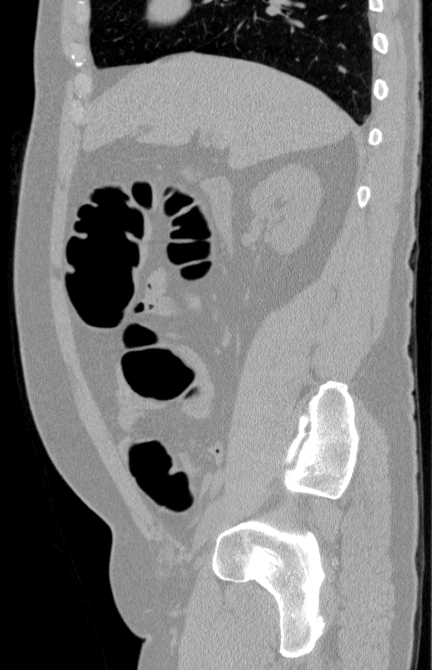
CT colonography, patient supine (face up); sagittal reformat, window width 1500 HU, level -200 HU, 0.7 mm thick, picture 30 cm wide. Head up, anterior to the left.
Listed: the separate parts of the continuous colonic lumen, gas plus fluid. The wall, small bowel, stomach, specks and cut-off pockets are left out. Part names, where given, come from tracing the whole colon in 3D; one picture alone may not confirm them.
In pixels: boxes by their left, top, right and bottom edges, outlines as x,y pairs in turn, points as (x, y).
The plane lies 5 cm right of the midline. 8 separate pieces of colon lumen.
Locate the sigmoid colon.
Outline (151,441,158,442,170,458,171,465,167,474,181,472,185,475,191,503,181,511,158,503,140,486,130,470,131,448,136,444), 2.7 cm wide, gas-filled, no fluid.
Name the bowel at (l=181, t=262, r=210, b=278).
Ascending colon, 1.0 cm wide, filled with gas.
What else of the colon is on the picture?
Transverse colon near the hepatic flexure, (l=66, t=188, r=151, b=327), 4.3 cm wide, a little fluid, not tagged, about 30 HU, up to 7 mm deep, fluid at (l=142, t=220, r=151, b=236).
Cecum, (l=122, t=349, r=193, b=399), 3.4 cm wide, filled with gas.
Cecum, (l=124, t=324, r=156, b=347), 1.5 cm wide, no fluid.
Hepatic flexure, (l=132, t=183, r=151, b=206), 1.2 cm wide, gas-filled, no fluid.
Hepatic flexure, outline (175,193,190,197,192,201,188,204,181,206,176,212,168,214,165,211,165,203), 1.1 cm wide, filled with gas.
Ascending colon near the hepatic flexure, outline (193,207,197,207,209,232,209,236,202,239,203,242,208,243,208,253,204,258,175,263,169,258,168,245,171,243,194,243,198,239,171,237,171,232,178,230,182,226,173,225,173,221,189,212), 1.7 cm wide, no fluid.